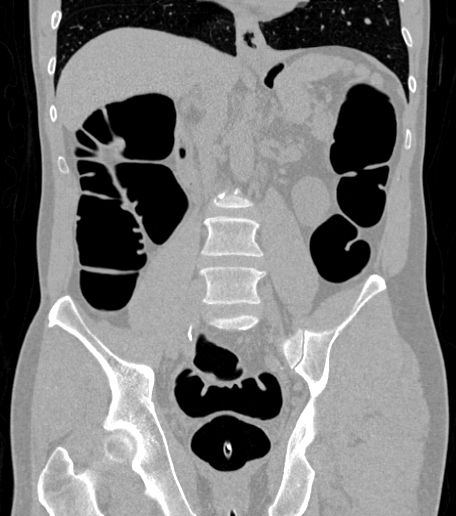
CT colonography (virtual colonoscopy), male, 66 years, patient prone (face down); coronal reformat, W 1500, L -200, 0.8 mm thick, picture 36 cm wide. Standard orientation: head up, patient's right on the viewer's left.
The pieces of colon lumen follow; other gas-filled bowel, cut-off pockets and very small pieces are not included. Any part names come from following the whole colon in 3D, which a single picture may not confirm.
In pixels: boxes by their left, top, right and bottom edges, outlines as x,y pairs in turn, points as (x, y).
The open lumen of the colon shows in 12 places.
| Part | Side | Place | Width | Content |
| --- | --- | --- | --- | --- |
| right colic (hepatic) flexure | on the patient's right | (l=76, t=130, r=96, b=148) | 0.7 cm | gas only |
| ascending colon near the right colic (hepatic) flexure | on the patient's right | (l=76, t=148, r=92, b=156) | 0.6 cm | gas only |
| ascending colon near the cecum | on the patient's right | (l=77, t=161, r=145, b=269) | 4.4 cm | filled with gas |
| cecum near the ascending colon | on the patient's right | (l=80, t=270, r=137, b=309) | 2.8 cm | no fluid |
| right colic (hepatic) flexure | on the patient's right | outline (98,110,101,111,103,119,111,135,111,140,108,140,106,143,100,141,83,127,85,121,94,112) | 1.5 cm | filled with gas |
| right colic (hepatic) flexure | on the patient's right | (l=106, t=94, r=175, b=159) | 4.3 cm | gas only |
| transverse colon | on the patient's right | outline (122,163,167,167,183,191,186,209,160,244,149,237,143,216,135,208,138,201,129,199,128,188,122,186,117,176,116,166) | 3.7 cm | gas-filled, no fluid |
| sigmoid colon | across the midline | outline (185,370,190,371,187,377,197,376,202,382,201,397,210,386,231,389,235,384,241,389,242,381,250,378,260,390,265,391,267,388,259,376,269,374,279,386,279,411,275,416,265,419,232,410,190,416,182,409,175,394,176,380) | 2.3 cm | gas only |
| rectum | near the midline | (l=191, t=416, r=269, b=470) | 4.1 cm | gas only |
| sigmoid colon near the rectum | near the midline | outline (200,337,202,337,205,342,231,352,237,359,235,370,240,371,240,374,232,379,224,379,219,378,211,371,203,371,197,367,194,359,197,353,197,342) | 2.1 cm | filled with gas |
| descending colon | on the patient's left | (l=310, t=215, r=369, b=282) | 2.7 cm | filled with gas |
| descending colon near the splenic flexure | on the patient's left | (l=330, t=84, r=395, b=226) | 4.7 cm | gas-filled, no fluid |